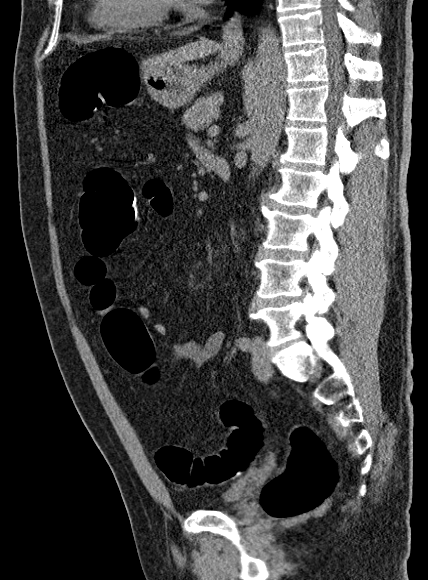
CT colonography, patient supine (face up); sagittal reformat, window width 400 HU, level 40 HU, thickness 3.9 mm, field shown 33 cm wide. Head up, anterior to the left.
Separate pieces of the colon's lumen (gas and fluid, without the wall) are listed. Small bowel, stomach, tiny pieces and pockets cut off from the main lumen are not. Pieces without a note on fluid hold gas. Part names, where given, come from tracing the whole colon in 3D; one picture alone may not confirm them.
In pixels: boxes by their left, top, right and bottom edges, outlines as x,y pairs in turn, points as (x, y).
The plane lies 1 cm left of the midline. Colon lumen: 7 pieces.
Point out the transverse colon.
(l=60, t=48, r=137, b=119), 3.4 cm wide; (l=80, t=169, r=136, b=255), 3.6 cm wide.
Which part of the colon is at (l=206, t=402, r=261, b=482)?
Sigmoid colon, 2.1 cm wide.
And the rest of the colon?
Sigmoid colon, (l=102, t=309, r=153, b=370), 3.2 cm wide.
Sigmoid colon, (l=157, t=447, r=190, b=482), 2.1 cm wide.
Sigmoid colon, (l=191, t=459, r=203, b=484), 0.9 cm wide.
Rectum, outline (302,430,319,443,331,468,333,479,328,492,307,509,285,515,270,513,264,506,263,492,289,471,295,448,292,438,295,432), 3.4 cm wide.